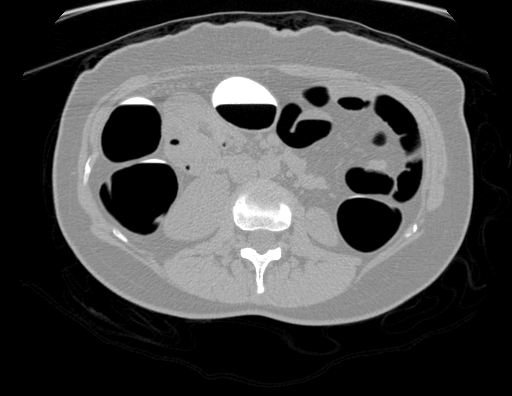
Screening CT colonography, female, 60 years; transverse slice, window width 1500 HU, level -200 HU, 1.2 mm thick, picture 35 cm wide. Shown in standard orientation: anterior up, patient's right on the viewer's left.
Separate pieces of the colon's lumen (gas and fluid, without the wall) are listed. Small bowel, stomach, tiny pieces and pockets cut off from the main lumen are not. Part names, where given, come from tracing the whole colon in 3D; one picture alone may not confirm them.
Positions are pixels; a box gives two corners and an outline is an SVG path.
Position: prone, as the fluid layers on the front side.
The slice lies about 8 cm above the iliac crests. The open lumen of the colon shows in 4 places.
| Part | Side | Place | Width | Content |
| --- | --- | --- | --- | --- |
| ascending colon | on the patient's right | x1=100 y1=164 x2=177 y2=233 | 3.9 cm | gas, with bright residue at its wall |
| transverse colon | on the patient's right | x1=102 y1=97 x2=160 y2=161 | 3.7 cm | 5% of it is fluid, tagged bright, near 930 HU, up to 7 mm deep, fluid at x1=120 y1=97 x2=153 y2=106 |
| transverse colon | near the midline | x1=215 y1=77 x2=276 y2=128 | 3.2 cm | about 55% fluid, contrast-tagged, about 1100 HU, up to 21 mm deep, fluid at x1=215 y1=77 x2=276 y2=107 |
| descending colon | on the patient's left | x1=337 y1=198 x2=400 y2=251 | 3.5 cm | gas only |